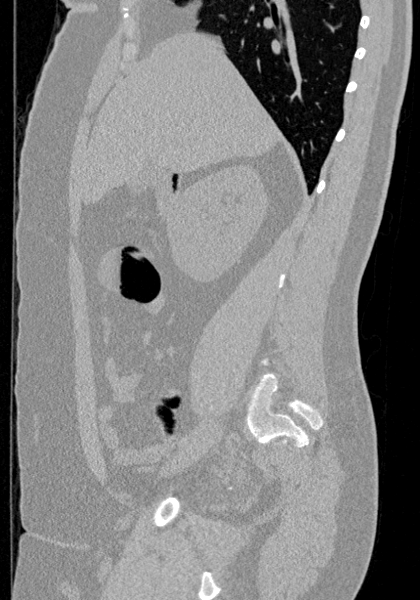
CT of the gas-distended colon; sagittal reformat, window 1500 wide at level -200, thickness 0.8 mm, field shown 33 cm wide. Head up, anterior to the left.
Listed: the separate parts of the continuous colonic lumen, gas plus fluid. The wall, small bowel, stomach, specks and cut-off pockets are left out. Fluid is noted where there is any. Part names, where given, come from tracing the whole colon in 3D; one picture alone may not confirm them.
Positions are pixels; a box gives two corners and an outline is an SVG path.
Position: prone, as the fluid layers on the anterior side.
The plane lies 4 cm right of the midline. Colon lumen: 2 pieces.
1. Transverse colon: x1=98 y1=247 x2=159 y2=302; 3.1 cm wide; about 35% fluid, not tagged, about 20 HU, up to 20 mm deep, fluid at x1=98 y1=248 x2=122 y2=294.
2. Sigmoid colon: outline M174 397H177L179 399L176 407L167 408L170 411L171 418L173 420V423L171 425L172 427L170 428L171 432H169L166 422L162 418L164 416L159 414L158 410L161 411L162 406L166 405V400L168 401L169 399Z; 0.7 cm wide.